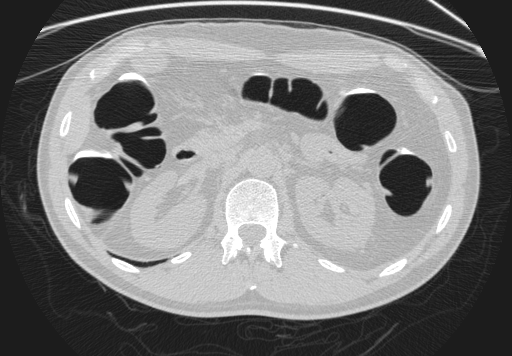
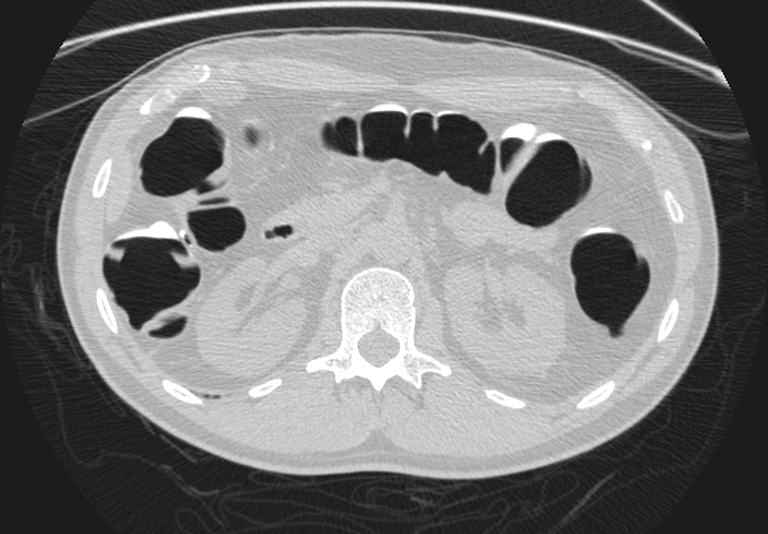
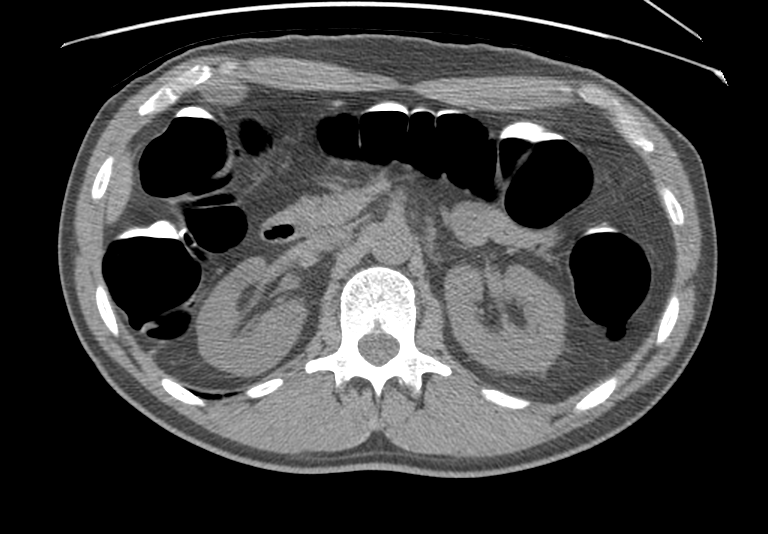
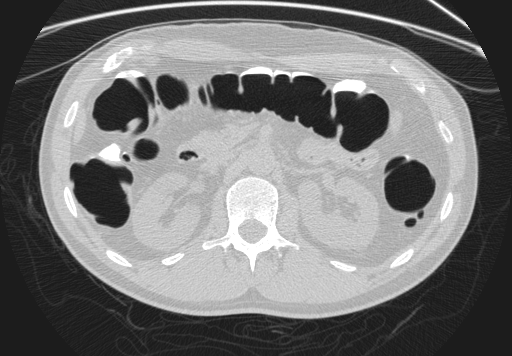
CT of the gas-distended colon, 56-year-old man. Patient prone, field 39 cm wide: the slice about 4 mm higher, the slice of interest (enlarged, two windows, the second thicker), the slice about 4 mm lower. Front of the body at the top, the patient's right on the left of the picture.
Level: about 12 cm above the top of the iliac crests.
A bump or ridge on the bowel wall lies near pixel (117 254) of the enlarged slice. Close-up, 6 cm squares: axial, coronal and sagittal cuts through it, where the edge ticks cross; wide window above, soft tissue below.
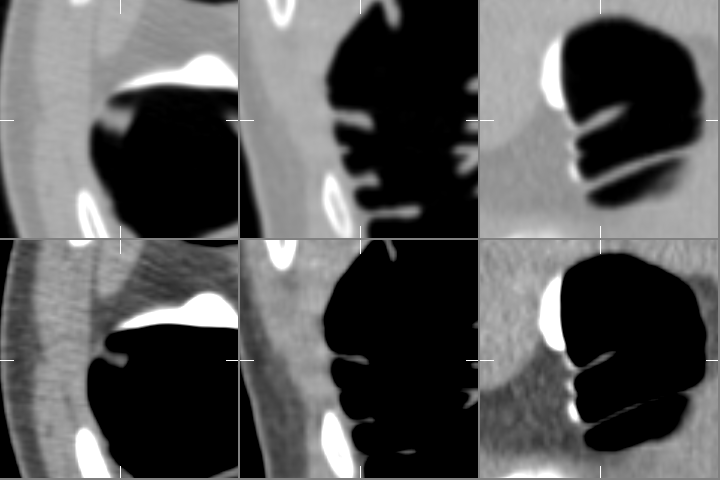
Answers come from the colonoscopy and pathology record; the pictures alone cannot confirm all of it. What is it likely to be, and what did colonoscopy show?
No polyp was recorded on CT colonography or optical colonoscopy, so a look-alike is likely.